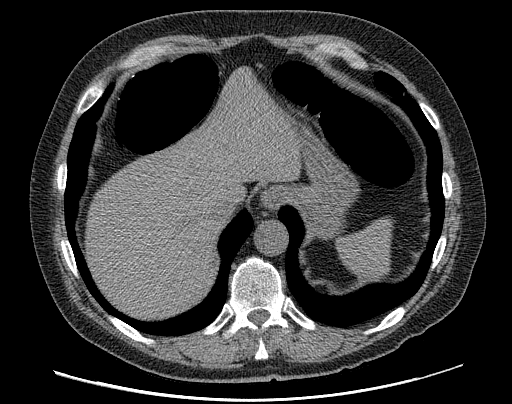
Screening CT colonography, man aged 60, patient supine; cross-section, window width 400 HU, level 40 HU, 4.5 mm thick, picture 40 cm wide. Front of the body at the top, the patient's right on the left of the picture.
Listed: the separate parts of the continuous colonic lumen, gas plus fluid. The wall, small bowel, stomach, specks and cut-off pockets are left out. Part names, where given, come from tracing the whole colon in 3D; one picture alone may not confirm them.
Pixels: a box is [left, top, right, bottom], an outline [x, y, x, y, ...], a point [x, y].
Height: about 17 cm above the iliac crests. The open lumen of the colon shows in 3 places.
1. Transverse colon, on the patient's right: [117, 56, 217, 152]; 5.5 cm wide; gas only.
2. Transverse colon near the splenic flexure, on the patient's left: outline [288, 65, 306, 68, 317, 75, 318, 82, 314, 89, 315, 92, 323, 81, 330, 86, 331, 90, 328, 97, 317, 111, 314, 111, 309, 106, 315, 93, 314, 91, 306, 102, 301, 102, 284, 90, 278, 82, 277, 73]; 2.4 cm wide; filled with gas.
3. Splenic flexure, on the patient's left: outline [337, 93, 370, 106, 393, 126, 411, 158, 411, 170, 403, 181, 393, 185, 375, 182, 355, 170, 339, 153, 321, 122, 321, 113]; 4.5 cm wide; no fluid.